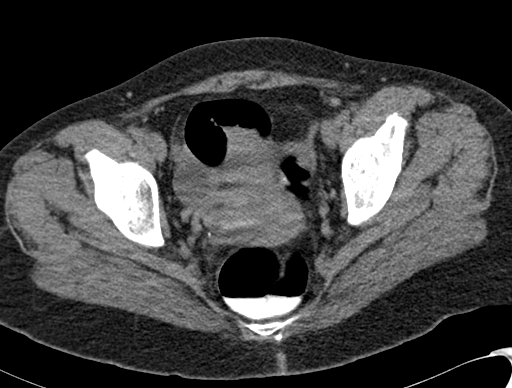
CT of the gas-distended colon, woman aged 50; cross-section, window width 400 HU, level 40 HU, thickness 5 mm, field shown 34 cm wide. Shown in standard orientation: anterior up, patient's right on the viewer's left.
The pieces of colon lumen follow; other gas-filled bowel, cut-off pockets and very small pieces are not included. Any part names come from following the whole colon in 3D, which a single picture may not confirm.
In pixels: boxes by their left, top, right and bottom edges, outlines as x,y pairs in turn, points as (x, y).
Position: supine (lying on the back), as the fluid layers on the back side.
Level: about 11 cm below the iliac crests. 2 separate pieces of colon lumen.
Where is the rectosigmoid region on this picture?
Near the midline, outline (296,263,301,264,304,269,302,287,296,293,297,296,300,296,300,299,291,311,271,319,270,296,274,295,275,291,283,282,289,279,291,271), 1.7 cm wide, about 55% fluid, tagged bright, near 330 HU, up to 18 mm deep, fluid at (l=270, t=293, r=300, b=319).
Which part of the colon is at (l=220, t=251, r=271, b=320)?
Rectum, 2.9 cm wide, 35% of it is fluid, tagged bright, near 340 HU, up to 18 mm deep, fluid at (l=223, t=294, r=267, b=320).
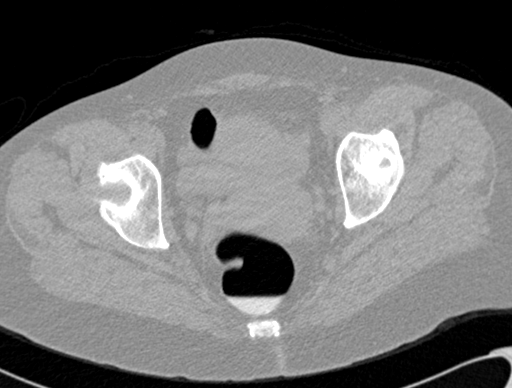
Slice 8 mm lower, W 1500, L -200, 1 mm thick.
Colon lumen: one piece.
1. Rectum, near the midline: (l=217, t=235, r=293, b=314); 3.5 cm wide; fluid fills about 20%, tagged (330 HU), up to 14 mm deep, fluid at (l=226, t=294, r=284, b=314).
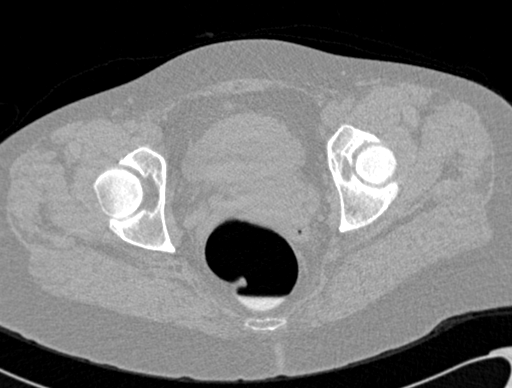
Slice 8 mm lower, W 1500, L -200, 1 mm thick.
The open lumen of the colon shows in one place.
1. Rectum, near the midline: (l=206, t=221, r=297, b=310); 3.7 cm wide; about 10% fluid, contrast-tagged, about 320 HU, up to 12 mm deep, fluid at (l=237, t=293, r=287, b=310).